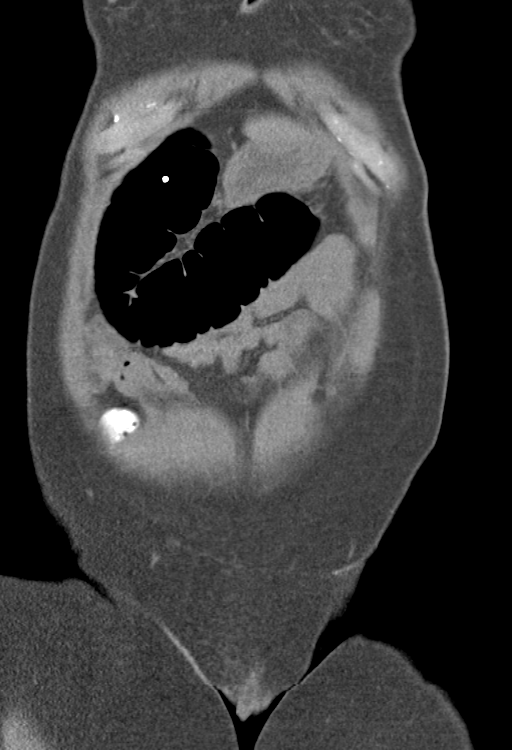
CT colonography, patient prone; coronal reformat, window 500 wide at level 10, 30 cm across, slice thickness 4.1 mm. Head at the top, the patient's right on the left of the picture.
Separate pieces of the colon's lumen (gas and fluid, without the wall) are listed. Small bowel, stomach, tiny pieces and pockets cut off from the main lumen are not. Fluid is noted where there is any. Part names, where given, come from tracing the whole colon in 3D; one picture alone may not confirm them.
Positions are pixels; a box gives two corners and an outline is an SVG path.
The open lumen of the colon shows in 2 places.
Transverse colon running into the right colic (hepatic) flexure, on the patient's right, at outline M181 134L200 138L202 144L178 140L216 161L211 194L189 229L162 227L173 244L147 268L123 269L135 277L117 292L126 296V310L141 297L140 284L169 262L178 261L187 279L185 255L193 251L204 260L195 245L199 235L213 224L226 232L222 221L234 210L252 209L264 225L258 205L281 195L303 206L313 223L302 249L279 274L267 275L254 297L240 301L231 319L210 323L188 339L147 343L126 334L109 315L99 287L100 239L130 176Z: 4.2 cm wide. Cecum, on the patient's right, at x1=109 y1=413 x2=131 y2=425: 0.8 cm wide, filled with fluid, tagged bright, near 620 HU.